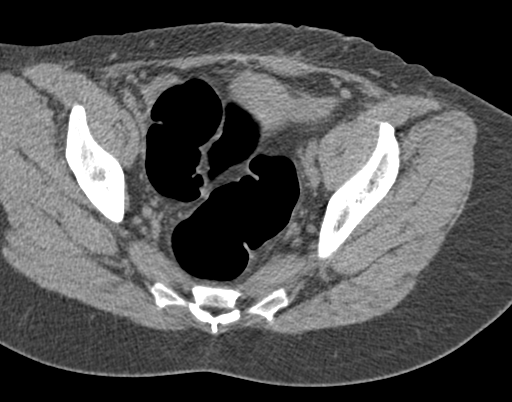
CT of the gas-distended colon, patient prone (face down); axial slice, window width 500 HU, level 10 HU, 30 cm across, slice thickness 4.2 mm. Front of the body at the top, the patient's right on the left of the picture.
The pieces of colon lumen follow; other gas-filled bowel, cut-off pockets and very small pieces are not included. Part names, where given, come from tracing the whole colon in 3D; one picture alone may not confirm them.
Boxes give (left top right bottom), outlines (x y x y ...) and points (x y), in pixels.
The slice lies about 9 cm below the iliac crests. Colon lumen: 3 pieces.
Sigmoid colon, on the patient's right, at (147 81 220 199): 3.2 cm wide, filled with gas. Upper rectum or lowest sigmoid colon, near the midline, at outline (259 157 288 161 294 170 297 196 285 224 256 246 241 240 247 258 237 274 221 278 192 272 176 254 176 229 214 191 238 184 246 177 258 183 261 177 250 165): 3.7 cm wide, gas only. Sigmoid colon, near the midline, at outline (231 112 242 116 245 120 252 144 245 155 233 160 223 168 215 169 212 164 212 150 214 145 223 136 229 113): 1.8 cm wide, gas only.